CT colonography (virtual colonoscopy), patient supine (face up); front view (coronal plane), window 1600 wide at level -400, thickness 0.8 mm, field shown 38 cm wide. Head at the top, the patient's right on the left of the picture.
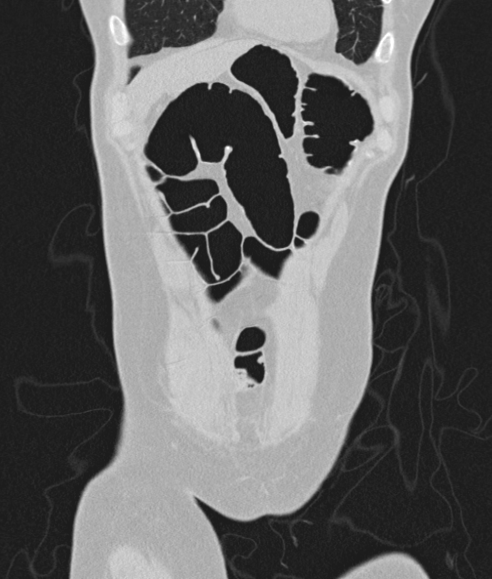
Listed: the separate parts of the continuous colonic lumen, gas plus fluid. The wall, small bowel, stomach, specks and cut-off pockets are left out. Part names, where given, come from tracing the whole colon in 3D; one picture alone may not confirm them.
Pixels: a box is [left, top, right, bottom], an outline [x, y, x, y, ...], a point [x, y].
The open lumen of the colon shows in 4 places.
Stretch from the transverse colon to the ascending colon, across the midline, at outline [201, 83, 206, 83, 208, 90, 214, 83, 220, 83, 227, 86, 230, 94, 233, 90, 248, 94, 271, 122, 280, 152, 277, 157, 285, 163, 292, 201, 292, 235, 286, 246, 275, 247, 257, 234, 230, 188, 225, 168, 233, 150, 230, 145, 223, 148, 220, 160, 203, 160, 195, 138, 189, 134, 196, 164, 180, 175, 166, 173, 146, 155, 149, 136, 171, 102]: 4.5 cm wide, gas only. Ascending colon, on the patient's right, at [148, 167, 160, 179]: 0.7 cm wide, filled with gas. Transverse colon, on the patient's left, at [297, 212, 318, 237]: 1.4 cm wide, filled with gas. Transverse colon near the left colic (splenic) flexure, on the patient's left, at [302, 74, 372, 172]: 3.9 cm wide, gas-filled, no fluid.